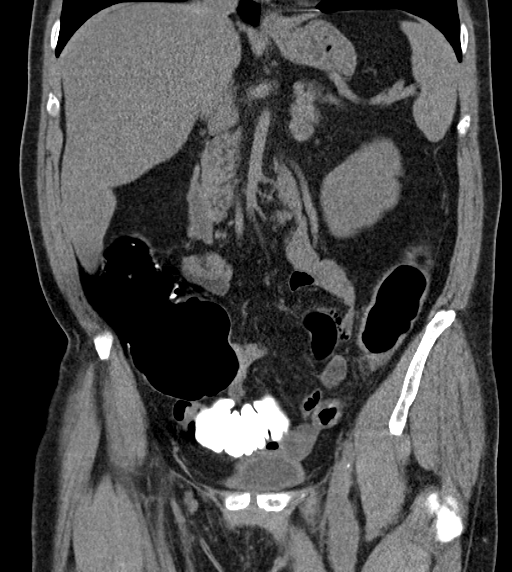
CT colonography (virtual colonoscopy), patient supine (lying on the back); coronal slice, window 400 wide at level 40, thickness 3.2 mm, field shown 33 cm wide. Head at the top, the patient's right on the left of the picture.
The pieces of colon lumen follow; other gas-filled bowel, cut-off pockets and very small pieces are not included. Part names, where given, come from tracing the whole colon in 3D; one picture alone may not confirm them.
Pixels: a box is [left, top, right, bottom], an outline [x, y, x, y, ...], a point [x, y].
4 separate pieces of colon lumen.
Colon, on the patient's right, at outline [124, 242, 140, 245, 151, 264, 160, 266, 174, 282, 177, 292, 167, 298, 167, 308, 172, 313, 189, 300, 215, 304, 224, 312, 228, 322, 225, 340, 236, 366, 231, 379, 219, 390, 194, 398, 176, 396, 158, 389, 137, 364, 103, 285, 105, 258]: 5.5 cm wide, both gas and fluid. Colon, near the midline, at [196, 399, 283, 456]: 2.7 cm wide, filled with fluid, contrast-tagged, about 1070 HU. Colon, on the patient's left, at [309, 316, 334, 354]: 1.3 cm wide, gas only. Colon, on the patient's left, at outline [403, 266, 419, 272, 423, 279, 415, 310, 408, 319, 406, 328, 397, 334, 389, 347, 370, 349, 363, 337, 370, 313, 376, 306, 384, 282]: 2.5 cm wide, no fluid.